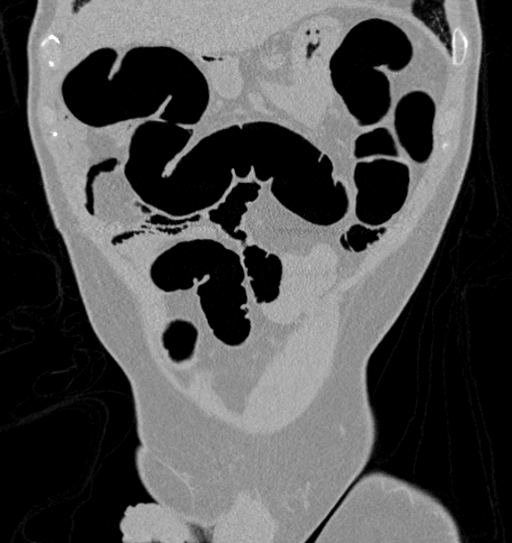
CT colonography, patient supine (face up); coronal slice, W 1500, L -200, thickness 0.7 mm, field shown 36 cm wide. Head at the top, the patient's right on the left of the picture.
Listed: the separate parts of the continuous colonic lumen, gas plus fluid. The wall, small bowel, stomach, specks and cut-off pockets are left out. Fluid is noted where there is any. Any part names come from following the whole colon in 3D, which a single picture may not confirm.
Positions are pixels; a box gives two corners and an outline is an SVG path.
7 separate pieces of colon lumen.
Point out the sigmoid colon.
On the patient's right, outline M194 240L218 242L238 256L243 273L239 284L246 297L239 309L245 312L243 318L248 320L249 329L247 336L233 345L216 336L202 308L198 287L208 281V273L200 279L194 276L189 287L168 291L152 277L151 269L158 257L180 242Z, 3.0 cm wide; on the patient's right, x1=164 y1=321 x2=196 y2=360, 2.1 cm wide.
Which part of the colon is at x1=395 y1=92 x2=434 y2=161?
Descending colon, 2.7 cm wide.
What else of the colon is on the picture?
Transverse colon running into the right colic (hepatic) flexure, across the midline, outline M140 47L176 50L207 85L199 118L174 123L190 135L161 177H169L202 139L218 131L273 123L318 150V163L328 158L332 184L340 183L345 194L342 216L327 225L300 216L271 190L274 177L259 179L252 164L244 176L231 167L230 182L206 207L172 214L144 201L125 173L132 138L148 121H167L161 114L173 96L169 93L147 116L95 126L74 115L62 91L68 74L96 50L115 52L106 76L111 81L127 53Z, 4.0 cm wide.
Transverse colon near the left colic (splenic) flexure, on the patient's left, outline M371 19L387 21L401 30L411 53L399 69H391L387 63L372 66L386 77L389 104L376 121L362 124L337 91L330 62L351 29Z, 3.3 cm wide.
Transverse colon, on the patient's left, x1=355 y1=128 x2=395 y2=156, 1.7 cm wide.
Transverse colon, on the patient's left, x1=355 y1=159 x2=408 y2=225, 3.4 cm wide.